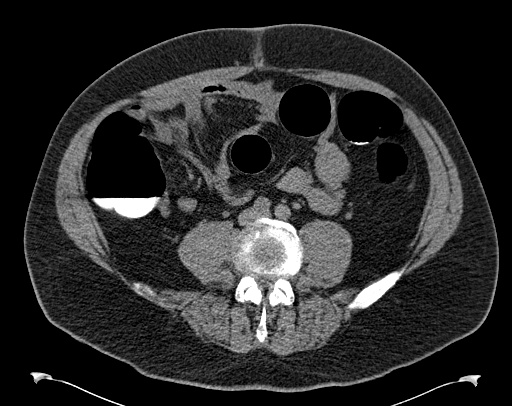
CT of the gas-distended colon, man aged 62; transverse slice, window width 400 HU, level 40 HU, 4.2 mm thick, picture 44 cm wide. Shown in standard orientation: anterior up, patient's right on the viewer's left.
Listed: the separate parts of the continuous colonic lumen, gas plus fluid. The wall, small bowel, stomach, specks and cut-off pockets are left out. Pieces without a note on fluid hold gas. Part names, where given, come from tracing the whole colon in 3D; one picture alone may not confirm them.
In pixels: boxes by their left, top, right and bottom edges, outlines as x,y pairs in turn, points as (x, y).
Position: supine (face up), as the fluid layers on the back side.
Height: at the iliac crests. 5 separate pieces of colon lumen.
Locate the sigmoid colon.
Near the midline, (l=233, t=136, r=269, b=171), 3.0 cm wide; on the patient's left, (l=280, t=86, r=328, b=134), 4.0 cm wide; sigmoid colon near the descending colon, on the patient's left, (l=380, t=146, r=404, b=174), 2.1 cm wide.
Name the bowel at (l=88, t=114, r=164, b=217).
Cecum, 6.0 cm wide, about 15% fluid, contrast-tagged, about 440 HU, up to 21 mm deep, fluid at (l=94, t=194, r=157, b=217).
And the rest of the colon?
Descending colon near the sigmoid colon, on the patient's left, (l=339, t=92, r=399, b=140), 3.5 cm wide, gas, with bright residue at its wall.